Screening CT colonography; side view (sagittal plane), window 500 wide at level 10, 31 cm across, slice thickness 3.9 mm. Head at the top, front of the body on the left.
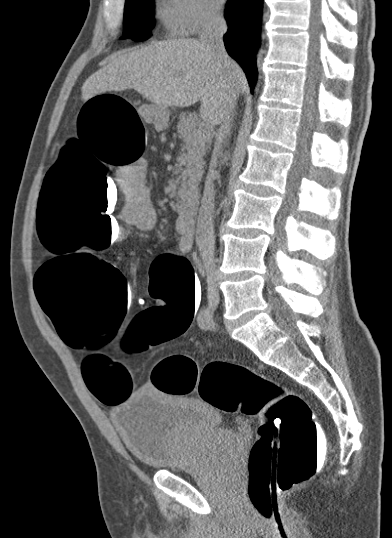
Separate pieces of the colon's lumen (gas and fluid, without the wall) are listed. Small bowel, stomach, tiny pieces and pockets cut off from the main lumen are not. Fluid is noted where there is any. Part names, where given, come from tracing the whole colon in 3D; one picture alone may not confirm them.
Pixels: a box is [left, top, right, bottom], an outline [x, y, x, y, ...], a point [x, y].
The fluid lies against the back wall of the bowel, so the patient is supine.
The plane lies in the midline. The open lumen of the colon shows in 10 places.
| Part | Place | Width | Content |
| --- | --- | --- | --- |
| colon | [34, 253, 126, 346] | 5.9 cm | gas-filled; some tagged residue lies along the wall |
| colon | [37, 140, 117, 252] | 5.8 cm | about 5% fluid, contrast-tagged, about 2810 HU, fluid at [99, 177, 115, 213] and [109, 216, 117, 242] |
| colon | [78, 95, 143, 164] | 4.5 cm | gas |
| colon | [82, 356, 130, 404] | 2.8 cm | gas |
| colon | outline [162, 255, 186, 260, 192, 272, 197, 274, 200, 287, 197, 310, 187, 327, 176, 336, 156, 343, 146, 342, 146, 347, 137, 350, 126, 347, 126, 334, 138, 315, 152, 307, 170, 305, 164, 298, 152, 296, 149, 289, 151, 266] | 3.4 cm | 5% of it is fluid, tagged bright, near 1190 HU, up to 5 mm deep, fluid at [194, 279, 200, 308] |
| colon | [152, 357, 196, 393] | 2.9 cm | gas |
| colon | [199, 363, 279, 413] | 3.3 cm | gas |
| rectum | outline [271, 423, 275, 428, 268, 440, 270, 451, 266, 488, 270, 512, 266, 515, 254, 504, 250, 496, 250, 457, 254, 446, 263, 438, 259, 429] | 1.5 cm | gas, with bright residue at its wall |
| colon | outline [288, 397, 298, 399, 309, 410, 310, 417, 306, 422, 318, 423, 325, 441, 325, 452, 317, 471, 283, 489, 279, 483, 282, 420, 267, 414] | 3.4 cm | 15% of it is fluid, tagged (940 HU), up to 9 mm deep, fluid at [314, 423, 325, 471] |
| colon | [272, 462, 283, 535] | 0.3 cm | both gas and fluid |